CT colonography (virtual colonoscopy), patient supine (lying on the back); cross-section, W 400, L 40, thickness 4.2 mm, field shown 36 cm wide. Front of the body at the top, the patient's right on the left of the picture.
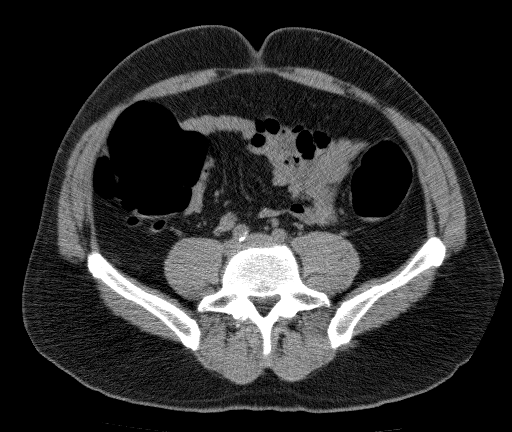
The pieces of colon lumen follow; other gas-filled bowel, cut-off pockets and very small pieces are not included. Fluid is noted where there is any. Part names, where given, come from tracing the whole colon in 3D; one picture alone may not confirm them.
Positions are pixels; a box gives two corners and an outline is an SVG path.
The slice lies about 2 cm below the iliac crests. Colon lumen: 4 pieces.
1. Cecum-ascending junction, on the patient's right: x1=96 y1=160 x2=112 y2=194; 1.1 cm wide.
2. Cecum, on the patient's right: x1=113 y1=105 x2=204 y2=213; 5.1 cm wide.
3. Cecum, on the patient's right: x1=118 y1=103 x2=140 y2=124; 0.5 cm wide.
4. Sigmoid-descending junction, on the patient's left: x1=352 y1=144 x2=410 y2=221; 3.5 cm wide; about 5% fluid, up to 5 mm deep, fluid at x1=362 y1=215 x2=381 y2=221.
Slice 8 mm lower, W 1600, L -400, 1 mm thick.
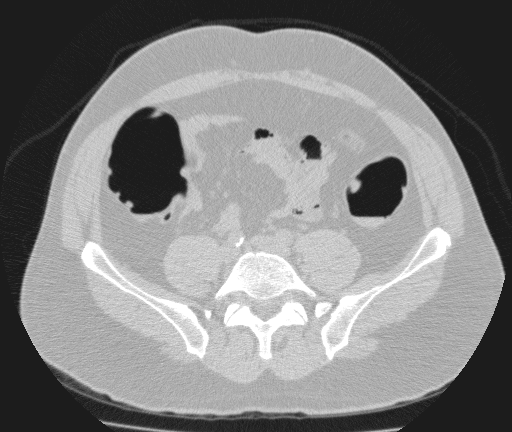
The open lumen of the colon shows in 2 places.
1. Cecum, on the patient's right: x1=109 y1=108 x2=186 y2=213; 4.9 cm wide.
2. Sigmoid-descending junction, on the patient's left: x1=348 y1=157 x2=405 y2=227; 2.9 cm wide; 10% of it is fluid, untagged (40 HU), up to 9 mm deep, fluid at x1=352 y1=215 x2=387 y2=227.
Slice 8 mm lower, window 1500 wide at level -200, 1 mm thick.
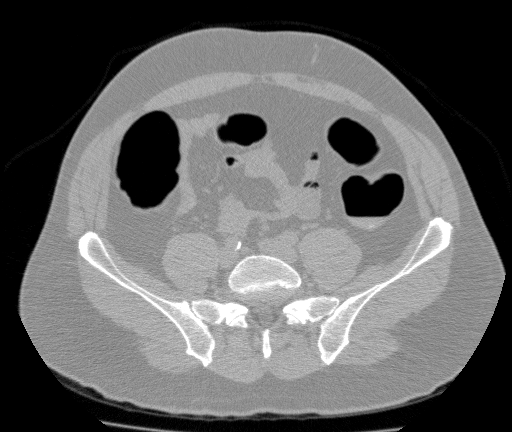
The open lumen of the colon shows in 4 places.
1. Cecum, on the patient's right: x1=117 y1=111 x2=179 y2=206; 4.1 cm wide.
2. Sigmoid colon, near the midline: x1=218 y1=114 x2=265 y2=144; 2.1 cm wide.
3. Sigmoid colon, on the patient's left: x1=328 y1=118 x2=377 y2=164; 2.5 cm wide.
4. Sigmoid-descending junction, on the patient's left: x1=342 y1=174 x2=403 y2=230; 3.0 cm wide; about 20% fluid, untagged (50 HU), up to 11 mm deep, fluid at x1=347 y1=215 x2=387 y2=230.